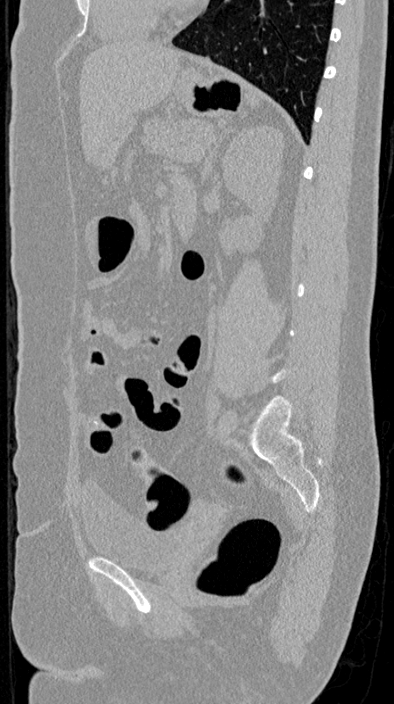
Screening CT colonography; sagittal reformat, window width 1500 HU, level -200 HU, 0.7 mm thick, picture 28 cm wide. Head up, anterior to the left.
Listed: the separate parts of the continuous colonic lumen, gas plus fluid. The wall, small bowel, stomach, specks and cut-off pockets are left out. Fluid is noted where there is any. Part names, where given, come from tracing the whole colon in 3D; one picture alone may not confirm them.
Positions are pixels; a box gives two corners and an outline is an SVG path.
Position: prone (lying on the front), as the fluid layers on the front side.
The plane lies 4 cm left of the midline. 3 separate pieces of colon lumen.
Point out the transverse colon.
x1=85 y1=212 x2=132 y2=271, 3.1 cm wide, fluid fills about 30%, untagged (0 HU), fluid at outline M99 212H105L110 216L103 217L98 223V250L99 256L101 257L98 262L99 269H94L89 261L90 257L88 256L87 245L85 240L86 226L94 219V216Z.
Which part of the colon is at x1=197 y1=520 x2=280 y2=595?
Rectum, 3.9 cm wide.
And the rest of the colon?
Sigmoid colon, x1=147 y1=475 x2=188 y2=529, 2.1 cm wide.